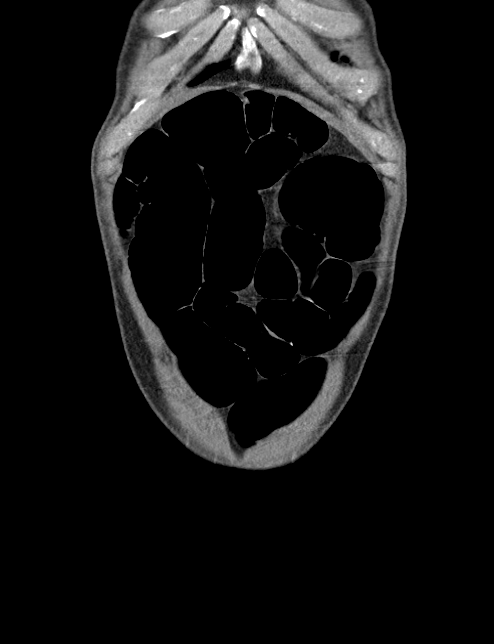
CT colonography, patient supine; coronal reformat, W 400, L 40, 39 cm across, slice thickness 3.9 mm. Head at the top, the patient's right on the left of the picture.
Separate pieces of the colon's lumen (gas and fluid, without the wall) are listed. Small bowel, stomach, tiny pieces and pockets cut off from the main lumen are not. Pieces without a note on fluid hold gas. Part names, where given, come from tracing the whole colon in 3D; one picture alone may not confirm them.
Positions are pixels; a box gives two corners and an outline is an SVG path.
4 separate pieces of colon lumen.
1. Colon, on the patient's right: x1=116 y1=177 x2=136 y2=220; 1.7 cm wide.
2. Colon, on the patient's right: outline M150 130L163 134L195 165L207 192L200 283L190 302L171 312L189 307L203 326L244 353L253 369V380L247 389L228 401H215L194 384L166 330L148 309L133 274L130 249L139 238L137 219L145 206L153 202H143L140 190L149 175L146 173L135 181L124 167L132 145Z; 5.4 cm wide.
3. Colon, near the midline: outline M220 91L232 94L240 103L248 142L238 157L237 176L258 198L264 218L261 247L250 277L237 288L206 279L208 232L220 201L207 177L209 168L173 140L171 131L163 126L164 118L171 112L201 95Z; 5.2 cm wide.
4. Colon, on the patient's left: x1=281 y1=158 x2=381 y2=260; 6.0 cm wide.